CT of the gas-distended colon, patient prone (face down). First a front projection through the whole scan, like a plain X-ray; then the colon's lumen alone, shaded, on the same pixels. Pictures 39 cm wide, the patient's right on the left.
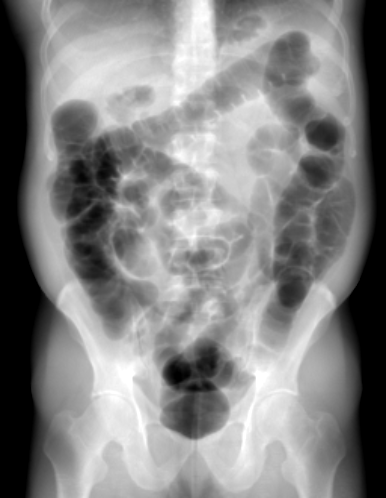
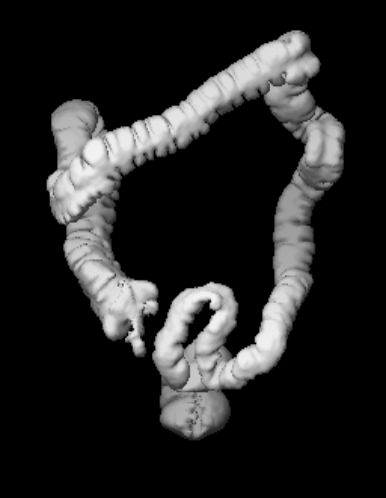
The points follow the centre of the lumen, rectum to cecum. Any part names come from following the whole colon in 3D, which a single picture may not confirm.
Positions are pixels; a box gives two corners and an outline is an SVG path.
Rectum: (x=191, y=429) to (x=184, y=393) to (x=178, y=370) to (x=195, y=366).
Rectosigmoid region: (x=195, y=366) to (x=219, y=364) to (x=194, y=376).
Sigmoid colon: (x=194, y=376) to (x=174, y=372) to (x=169, y=342) to (x=187, y=307) to (x=220, y=296) to (x=218, y=332) to (x=208, y=362) to (x=236, y=374) to (x=266, y=354) to (x=278, y=321).
Sigmoid-descending junction: (x=278, y=321) to (x=291, y=294) to (x=294, y=291) to (x=288, y=279).
Descending colon: (x=288, y=279) to (x=293, y=244) to (x=293, y=207) to (x=311, y=175) to (x=326, y=167) to (x=330, y=134) to (x=324, y=135) to (x=296, y=115) to (x=281, y=90) to (x=289, y=63).
Left colic (splenic) flexure: (x=289, y=63) to (x=299, y=46) to (x=271, y=63) to (x=263, y=69).
Transverse colon: (x=263, y=69) to (x=228, y=87) to (x=195, y=111) to (x=165, y=133) to (x=129, y=145) to (x=98, y=169) to (x=76, y=199) to (x=65, y=196) to (x=72, y=161) to (x=73, y=151).
Right colic (hepatic) flexure: (x=73, y=151) to (x=76, y=120) to (x=87, y=130).
Ascending colon: (x=87, y=130) to (x=97, y=167) to (x=92, y=204) to (x=91, y=241).
Cecum-ascending junction: (x=91, y=241) to (x=90, y=264).
Cecum: (x=90, y=264) to (x=110, y=290) to (x=117, y=298).
Centerline length 169 cm. It holds 1,740 mL of gas and 30 mL of fluid. Widest in the rectum, 4.6 cm. The splenic flexure is 23 cm and the hepatic flexure 16 cm above the iliac crests.